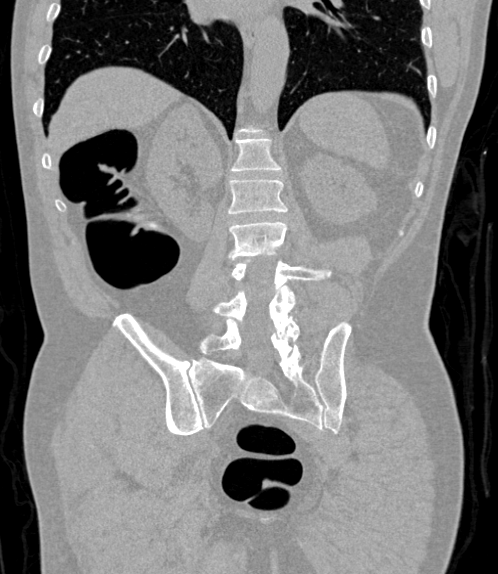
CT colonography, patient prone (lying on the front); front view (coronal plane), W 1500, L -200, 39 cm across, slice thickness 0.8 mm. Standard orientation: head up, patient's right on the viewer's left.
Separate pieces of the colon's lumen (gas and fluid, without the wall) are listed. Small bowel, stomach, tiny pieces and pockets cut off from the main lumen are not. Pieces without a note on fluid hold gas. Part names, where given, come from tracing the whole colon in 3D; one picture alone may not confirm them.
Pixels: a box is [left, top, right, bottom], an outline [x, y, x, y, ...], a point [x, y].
The open lumen of the colon shows in 4 places.
1. Hepatic flexure running into the ascending colon, on the patient's right: [59, 130, 136, 217]; 3.2 cm wide.
2. Ascending colon, on the patient's right: [86, 220, 178, 288]; 4.1 cm wide.
3. Rectum, near the midline: [222, 458, 301, 509]; 3.0 cm wide.
4. Rectosigmoid region, near the midline: [237, 426, 294, 454]; 2.0 cm wide.